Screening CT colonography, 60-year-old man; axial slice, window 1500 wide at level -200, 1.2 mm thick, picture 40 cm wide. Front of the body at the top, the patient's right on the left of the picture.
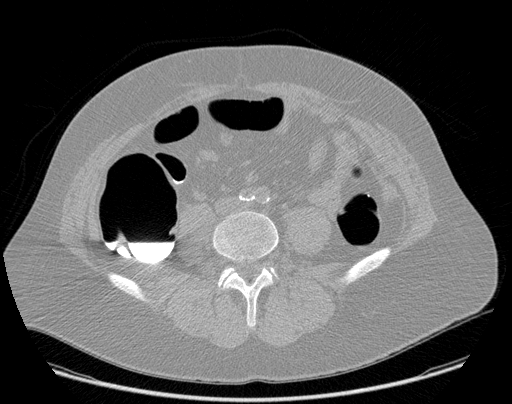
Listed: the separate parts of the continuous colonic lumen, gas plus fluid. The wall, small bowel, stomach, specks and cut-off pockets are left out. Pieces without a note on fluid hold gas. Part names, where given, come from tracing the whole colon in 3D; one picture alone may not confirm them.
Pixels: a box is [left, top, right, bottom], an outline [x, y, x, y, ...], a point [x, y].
Position: supine, as the fluid layers on the back side.
The slice lies at the top of the iliac crests. Colon lumen: 2 pieces.
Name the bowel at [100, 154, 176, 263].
Cecum near the ascending colon, 5.8 cm wide, fluid fills about 20%, tagged bright, near 1720 HU, up to 27 mm deep, fluid at [107, 230, 175, 263].
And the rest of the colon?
Descending colon near the sigmoid colon, on the patient's left, [337, 195, 378, 244], 2.8 cm wide.